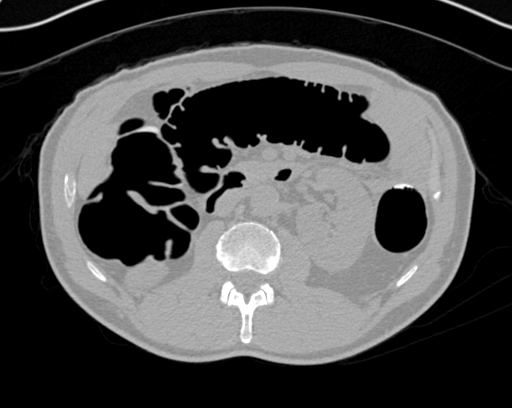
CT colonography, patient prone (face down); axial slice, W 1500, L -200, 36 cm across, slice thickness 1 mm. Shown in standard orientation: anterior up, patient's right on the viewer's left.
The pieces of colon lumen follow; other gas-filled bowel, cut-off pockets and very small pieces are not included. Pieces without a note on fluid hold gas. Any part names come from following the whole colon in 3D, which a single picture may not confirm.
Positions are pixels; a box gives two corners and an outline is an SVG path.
Height: about 8 cm above the iliac crests. Colon lumen: 5 pieces.
Colonic loop, on the patient's right, at outline M136 133H152L165 144L175 167L172 173L179 180L169 183L150 179L147 183L180 190L184 196L167 204H151L137 190L127 189L125 193L149 214L163 211L168 221L189 234V241L177 257H171L174 241L168 238L162 259L149 253L127 265L119 258L103 257L87 246L79 230V216L83 206L103 198L102 191L89 197L111 176L112 153L118 141Z: 4.3 cm wide, gas-filled; some tagged residue lies along the wall. Colonic loop, on the patient's right, at x1=120 y1=119 x2=142 y2=133: 0.7 cm wide. Colonic loop, across the midline, at outline M279 77L303 81L305 87L320 84L321 93L331 87L339 101L343 92L350 103L353 94L363 97L367 105L359 117L382 131L387 154L357 162L346 157L345 143L335 156L322 154L321 145L315 151L303 148L304 139L271 142L257 132L258 142L243 147L226 134V144L214 136L212 145L231 155L221 167L202 164L199 172L218 177L206 191L196 190L175 149L182 144L171 143L161 130L164 124L177 128L168 120L174 109L183 112L186 98L207 89Z: 4.3 cm wide. Colonic loop, on the patient's right, at outline M183 205L190 207L195 211L198 216V221L194 228L188 227L175 217L171 211L173 208Z: 1.2 cm wide. Colonic loop, on the patient's left, at x1=375 y1=184 x2=426 y2=251: 3.5 cm wide, 5% of it is fluid, tagged bright, near 440 HU, up to 4 mm deep, fluid at x1=392 y1=184 x2=412 y2=189.